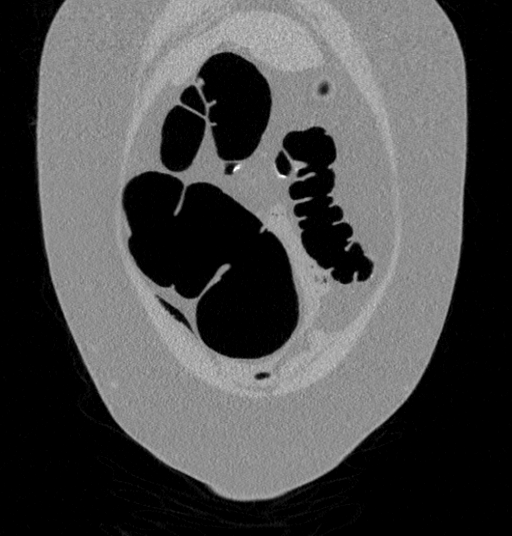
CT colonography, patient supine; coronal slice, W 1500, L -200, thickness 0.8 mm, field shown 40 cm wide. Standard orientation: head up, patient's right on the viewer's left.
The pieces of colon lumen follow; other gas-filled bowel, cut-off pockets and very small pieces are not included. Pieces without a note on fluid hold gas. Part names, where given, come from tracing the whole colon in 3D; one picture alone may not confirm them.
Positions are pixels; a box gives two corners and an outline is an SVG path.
6 separate pieces of colon lumen.
1. Colonic loop, on the patient's right: outline M147 172L168 174L181 182L174 217L182 208L187 188L204 182L253 215L261 223L259 233L266 230L276 237L289 264L297 315L288 338L270 353L252 358L230 357L209 346L200 334L198 303L231 268L229 262L222 263L197 296L191 298L178 292L172 282L160 285L142 271L129 247L132 230L123 202L129 182Z; 6.8 cm wide.
2. Colonic loop, on the patient's right: x1=161 y1=106 x2=204 y2=170; 3.0 cm wide.
3. Colonic loop, on the patient's right: outline M191 86L195 88L200 97L199 99L203 104L204 114L182 102L181 100L182 93L185 89Z; 1.3 cm wide.
4. Colonic loop, near the midline: x1=199 y1=53 x2=270 y2=160; 4.1 cm wide.
5. Colonic loop, near the midline: x1=276 y1=152 x2=289 y2=174; 0.9 cm wide.
6. Colonic loop, on the patient's left: outline M313 128L322 129L334 146L335 157L326 167L333 174L332 187L325 195L331 198L327 206L341 210L342 216L331 223L333 226L344 223L351 228L343 250L348 252L357 244L371 263L363 280L358 279L357 270L348 282L334 278L335 267L324 268L302 242L304 229L299 223L308 217L296 215L294 209L313 197L292 198L290 187L316 172L298 175L299 170L309 165L294 159L283 141L289 133Z; 2.9 cm wide.